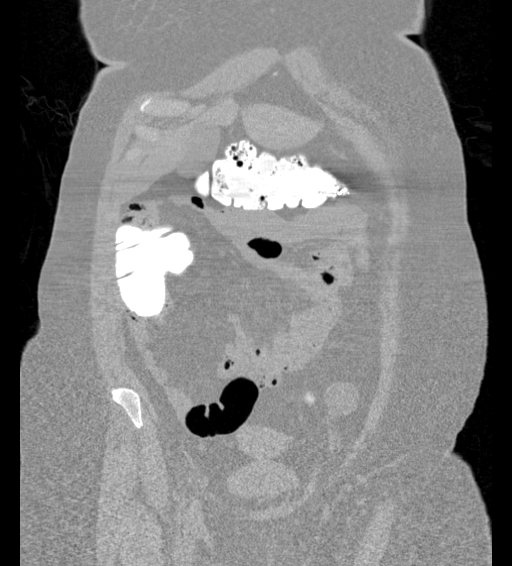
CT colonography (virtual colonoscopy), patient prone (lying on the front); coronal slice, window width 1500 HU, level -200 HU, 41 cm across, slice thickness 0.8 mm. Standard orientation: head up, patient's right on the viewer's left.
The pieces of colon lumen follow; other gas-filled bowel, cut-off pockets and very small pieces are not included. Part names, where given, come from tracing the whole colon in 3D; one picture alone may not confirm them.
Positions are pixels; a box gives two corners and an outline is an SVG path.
Colon lumen: 2 pieces.
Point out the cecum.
On the patient's right, x1=115 y1=225 x2=192 y2=316, 4.3 cm wide, filled with fluid, tagged (1150 HU).
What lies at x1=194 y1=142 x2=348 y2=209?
Transverse colon, 4.8 cm wide, filled with fluid, contrast-tagged, about 690 HU.